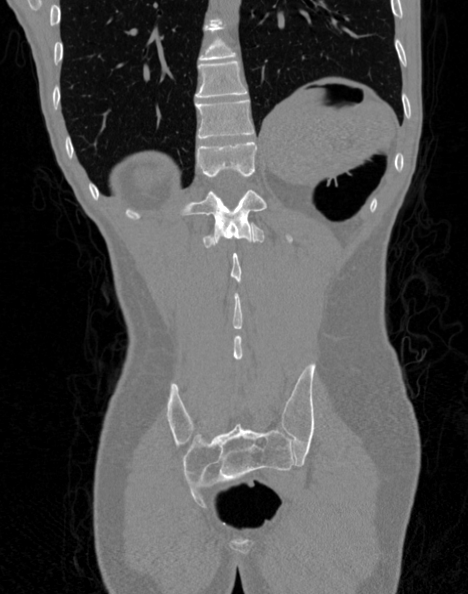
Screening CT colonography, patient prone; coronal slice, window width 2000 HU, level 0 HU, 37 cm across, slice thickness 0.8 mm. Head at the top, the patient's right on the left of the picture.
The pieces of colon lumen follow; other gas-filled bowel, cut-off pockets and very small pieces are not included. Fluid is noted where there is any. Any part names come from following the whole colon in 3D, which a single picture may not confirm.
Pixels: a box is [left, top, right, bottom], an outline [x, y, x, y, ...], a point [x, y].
Colon lumen: 2 pieces.
1. Rectosigmoid region, near the midline: [217, 481, 280, 527]; 3.1 cm wide.
2. Transverse colon near the left colic (splenic) flexure, on the patient's left: outline [375, 155, 385, 157, 383, 173, 354, 213, 349, 217, 333, 220, 317, 208, 314, 195, 316, 187, 321, 182, 326, 181, 325, 185, 328, 187, 333, 179, 333, 184, 337, 187, 338, 176, 344, 173, 352, 176, 351, 170, 372, 162]; 2.6 cm wide.